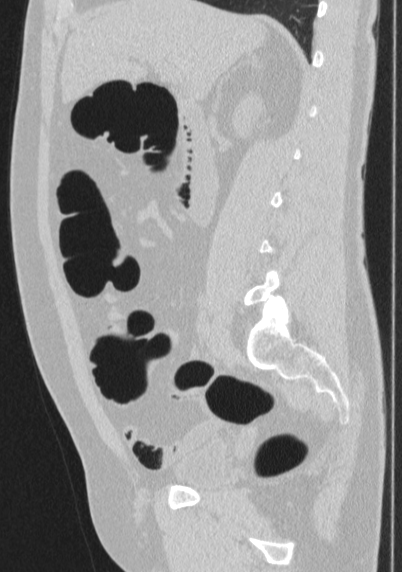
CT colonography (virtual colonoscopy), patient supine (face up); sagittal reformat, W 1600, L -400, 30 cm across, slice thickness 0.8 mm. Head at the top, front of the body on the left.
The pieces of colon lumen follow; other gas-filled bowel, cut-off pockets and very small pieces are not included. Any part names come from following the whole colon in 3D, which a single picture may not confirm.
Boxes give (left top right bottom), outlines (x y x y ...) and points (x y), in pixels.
The plane lies 4 cm right of the midline. 7 separate pieces of colon lumen.
1. Transverse colon: outline (71 172 86 175 105 205 118 244 111 265 116 268 127 257 137 264 137 282 127 290 107 280 95 295 84 296 67 279 64 264 71 257 62 253 60 228 64 219 79 212 62 212 57 192 62 179); 3.9 cm wide; gas-filled, no fluid.
2. Hepatic flexure running into the ascending colon: outline (119 81 128 83 134 92 144 83 164 88 175 103 174 143 163 157 164 165 156 170 154 164 146 162 145 155 160 154 162 150 155 148 155 144 144 148 147 134 139 136 137 149 125 152 108 140 109 130 92 138 80 134 73 126 72 111 80 100 92 97 102 85); 3.7 cm wide; gas only.
3. Cecum: outline (160 334 168 338 169 347 166 353 150 357 144 362 144 390 122 403 103 394 93 373 97 364 91 360 98 340 109 336 123 341 145 339 147 342); 3.7 cm wide; gas only.
4. Cecum near the ascending colon: (128 311 153 336); 1.8 cm wide; gas-filled, no fluid.
5. Sigmoid colon: (175 361 212 389); 1.8 cm wide; filled with gas.
6. Sigmoid colon near the rectum: (206 376 272 423); 3.1 cm wide; no fluid.
7. Rectum: (256 435 305 475); 2.6 cm wide; gas only.